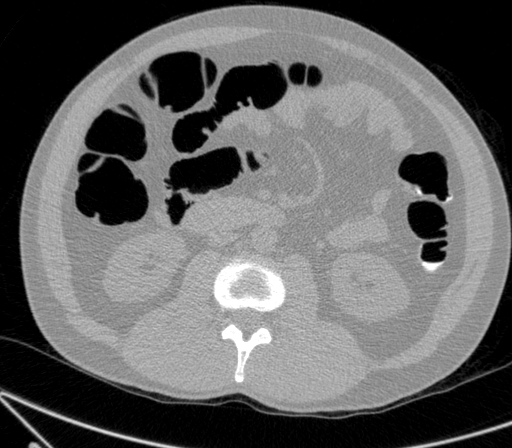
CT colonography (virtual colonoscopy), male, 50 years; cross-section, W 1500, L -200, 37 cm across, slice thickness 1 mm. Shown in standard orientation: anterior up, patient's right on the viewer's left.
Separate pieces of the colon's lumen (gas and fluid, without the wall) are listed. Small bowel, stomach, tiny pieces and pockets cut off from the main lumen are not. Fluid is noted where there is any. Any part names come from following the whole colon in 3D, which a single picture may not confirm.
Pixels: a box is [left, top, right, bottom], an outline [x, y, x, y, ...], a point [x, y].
Patient supine (face up): fluid settles along the back wall.
Level: about 7 cm above the top of the iliac crests. The open lumen of the colon shows in 11 places.
1. Ascending colon, on the patient's right: [76, 158, 147, 224]; 3.6 cm wide.
2. Ascending colon, on the patient's right: [78, 154, 98, 170]; 0.8 cm wide.
3. Transverse colon, on the patient's right: [86, 110, 145, 160]; 2.9 cm wide.
4. Transverse colon, on the patient's right: [141, 76, 150, 95]; 0.4 cm wide.
5. Transverse colon, on the patient's right: [150, 52, 203, 111]; 3.2 cm wide.
6. Transverse colon, on the patient's right: [206, 60, 215, 84]; 0.7 cm wide.
7. Transverse colon, on the patient's left: [289, 64, 304, 83]; 1.0 cm wide.
8. Transverse colon, on the patient's left: [308, 67, 320, 84]; 0.8 cm wide.
9. Descending colon, on the patient's left: [399, 153, 447, 199]; 2.4 cm wide; gas, with bright residue at its wall.
10. Descending colon, on the patient's left: [408, 201, 445, 238]; 2.3 cm wide.
11. Descending colon, on the patient's left: [422, 241, 446, 270]; 1.5 cm wide; 30% of it is fluid, tagged (560 HU), up to 9 mm deep, fluid at [422, 258, 442, 270].